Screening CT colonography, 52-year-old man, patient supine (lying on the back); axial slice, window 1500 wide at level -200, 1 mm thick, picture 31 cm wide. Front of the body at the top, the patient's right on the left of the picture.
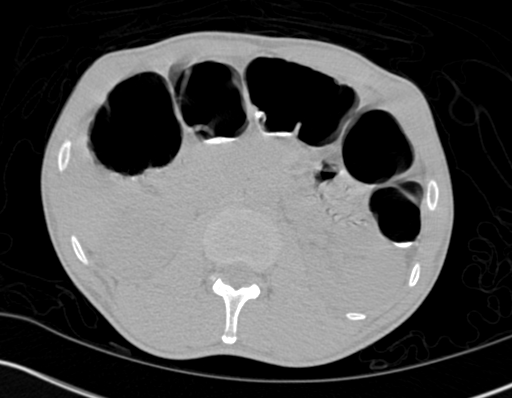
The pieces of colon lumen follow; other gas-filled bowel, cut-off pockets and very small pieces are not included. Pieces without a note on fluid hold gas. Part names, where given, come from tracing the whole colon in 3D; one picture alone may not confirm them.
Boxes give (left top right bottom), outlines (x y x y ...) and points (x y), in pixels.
Level: about 10 cm above the top of the iliac crests. Colon lumen: 5 pieces.
1. Ascending colon, on the patient's right: (91 72 180 174); 4.4 cm wide.
2. Transverse colon near the hepatic flexure, near the midline: (181 62 245 136); 3.0 cm wide; gas-filled; some tagged residue lies along the wall.
3. Transverse colon, on the patient's left: (246 58 354 145); 3.7 cm wide; a little fluid, tagged (510 HU), up to 4 mm deep, fluid at (269 131 290 136).
4. Transverse colon, on the patient's left: (343 110 411 182); 3.8 cm wide.
5. Descending colon, on the patient's left: (370 187 419 246); 2.5 cm wide; about 5% fluid, tagged bright, near 700 HU, up to 4 mm deep, fluid at (395 241 412 246).